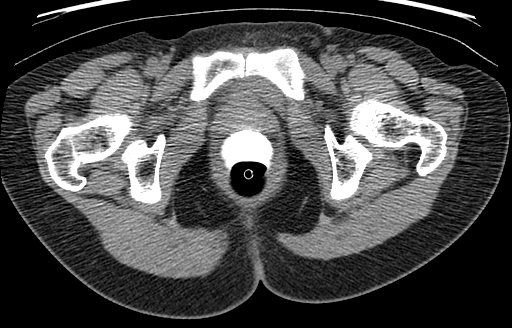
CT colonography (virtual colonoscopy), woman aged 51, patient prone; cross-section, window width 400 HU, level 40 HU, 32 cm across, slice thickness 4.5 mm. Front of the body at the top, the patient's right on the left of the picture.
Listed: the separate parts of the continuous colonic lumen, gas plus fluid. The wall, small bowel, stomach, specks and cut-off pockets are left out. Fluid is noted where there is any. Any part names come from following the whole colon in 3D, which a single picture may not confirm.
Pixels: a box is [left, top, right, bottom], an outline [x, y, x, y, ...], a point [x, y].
Level: about 14 cm below the iliac crests. One piece of colon lumen.
1. Rectum, near the midline: [233, 163, 264, 182]; 1.1 cm wide; gas, with bright residue at its wall.